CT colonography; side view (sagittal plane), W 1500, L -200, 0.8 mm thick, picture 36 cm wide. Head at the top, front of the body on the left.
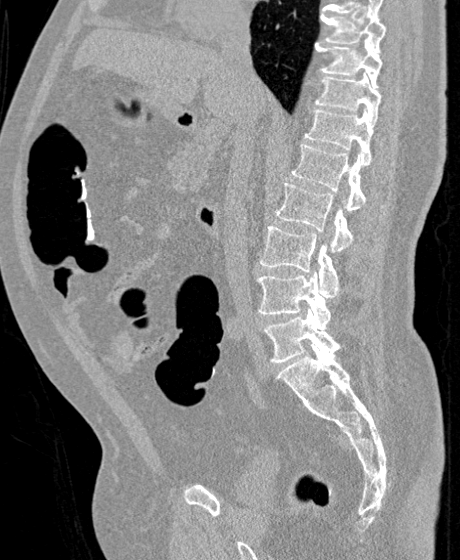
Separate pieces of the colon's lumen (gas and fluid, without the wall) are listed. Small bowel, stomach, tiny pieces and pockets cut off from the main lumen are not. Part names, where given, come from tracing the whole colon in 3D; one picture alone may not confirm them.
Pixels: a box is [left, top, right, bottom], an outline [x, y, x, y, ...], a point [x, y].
The fluid lies against the back wall of the bowel, so the patient is supine (lying on the back).
The plane lies 2 cm right of the midline. The open lumen of the colon shows in 5 places.
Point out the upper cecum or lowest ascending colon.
[121, 289, 144, 316], 1.6 cm wide, no fluid; [134, 318, 145, 327], 0.7 cm wide, gas only.
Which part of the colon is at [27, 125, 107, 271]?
Transverse colon, 4.6 cm wide, under 5% fluid, contrast-tagged, about 940 HU, up to 9 mm deep, fluid at [84, 211, 94, 243].
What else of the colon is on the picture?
Sigmoid colon, outline [193, 275, 210, 279, 215, 287, 218, 306, 214, 313, 222, 334, 215, 344, 218, 357, 209, 378, 193, 385, 194, 390, 203, 389, 203, 395, 187, 405, 170, 399, 155, 374, 158, 365, 170, 358, 167, 352, 183, 332, 177, 327, 178, 292], 3.5 cm wide, gas only.
Rectum, [296, 476, 327, 505], 1.5 cm wide, no fluid.